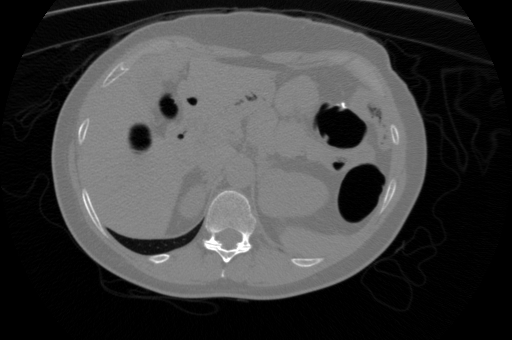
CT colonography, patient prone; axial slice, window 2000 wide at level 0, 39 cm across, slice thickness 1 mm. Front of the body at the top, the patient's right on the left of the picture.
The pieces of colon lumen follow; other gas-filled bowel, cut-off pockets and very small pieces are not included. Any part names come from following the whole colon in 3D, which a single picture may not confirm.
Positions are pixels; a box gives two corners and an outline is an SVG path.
Level: about 15 cm above the iliac crests. Colon lumen: 3 pieces.
Hepatic flexure, on the patient's right, at x1=131 y1=127 x2=148 y2=147: 1.2 cm wide, no fluid. Transverse colon near the left colic (splenic) flexure, on the patient's left, at x1=317 y1=105 x2=365 y2=147: 2.7 cm wide, filled with gas. Descending colon, on the patient's left, at x1=339 y1=165 x2=384 y2=221: 3.0 cm wide, gas-filled, no fluid.